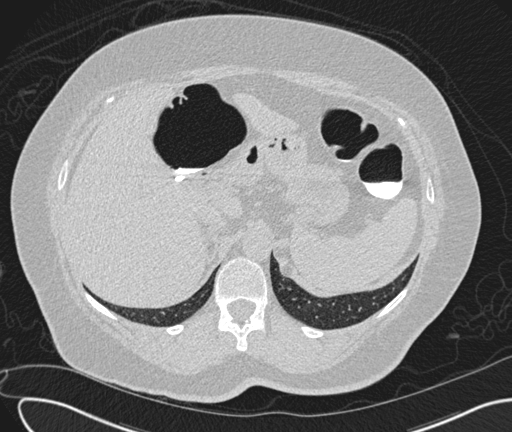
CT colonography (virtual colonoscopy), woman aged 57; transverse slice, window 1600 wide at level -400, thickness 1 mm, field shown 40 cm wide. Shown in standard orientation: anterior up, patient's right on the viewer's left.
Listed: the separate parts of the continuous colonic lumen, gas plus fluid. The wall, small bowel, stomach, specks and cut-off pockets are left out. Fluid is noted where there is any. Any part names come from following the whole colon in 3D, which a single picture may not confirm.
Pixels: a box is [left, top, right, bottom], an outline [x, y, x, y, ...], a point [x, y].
Patient supine (lying on the back): fluid settles along the back wall.
Height: about 16 cm above the iliac crests. 3 separate pieces of colon lumen.
1. Right colic (hepatic) flexure, on the patient's right: outline [200, 84, 214, 88, 219, 98, 238, 112, 245, 134, 203, 170, 177, 180, 172, 165, 158, 152, 154, 137, 164, 110, 173, 109, 177, 97, 181, 105, 183, 99, 188, 99, 184, 90]; 5.2 cm wide; 5% of it is fluid, contrast-tagged, about 790 HU, up to 11 mm deep, fluid at [173, 167, 204, 180].
2. Left colic (splenic) flexure running into the transverse colon, on the patient's left: outline [332, 110, 347, 110, 356, 114, 361, 119, 359, 131, 362, 133, 368, 125, 373, 125, 377, 132, 376, 138, 352, 157, 338, 157, 337, 151, 344, 147, 336, 143, 328, 144, 322, 133, 323, 120]; 2.7 cm wide.
3. Descending colon near the left colic (splenic) flexure, on the patient's left: [359, 145, 401, 198]; 3.1 cm wide; about 30% fluid, tagged (1460 HU), up to 15 mm deep, fluid at [364, 180, 401, 198].